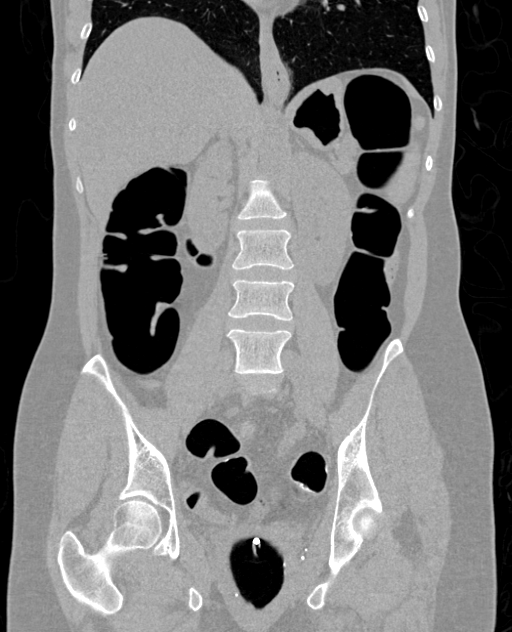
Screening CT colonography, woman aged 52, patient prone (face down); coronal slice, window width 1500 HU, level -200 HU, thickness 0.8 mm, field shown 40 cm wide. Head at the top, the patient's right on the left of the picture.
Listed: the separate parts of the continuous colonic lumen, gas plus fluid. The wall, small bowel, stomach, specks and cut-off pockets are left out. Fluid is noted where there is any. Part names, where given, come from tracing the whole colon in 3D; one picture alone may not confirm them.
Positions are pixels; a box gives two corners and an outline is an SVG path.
Colon lumen: 9 pieces.
Hepatic flexure running into the ascending colon, on the patient's right, at x1=101 y1=168 x2=185 y2=373: 4.0 cm wide. Sigmoid colon, on the patient's right, at x1=186 y1=420 x2=239 y2=456: 2.1 cm wide. Sigmoid colon, near the midline, at x1=212 y1=457 x2=256 y2=503: 2.4 cm wide. Rectum, near the midline, at x1=231 y1=538 x2=282 y2=607: 3.4 cm wide, gas, with bright residue at its wall. Sigmoid colon, on the patient's left, at x1=292 y1=452 x2=325 y2=491: 2.2 cm wide, gas-filled; some tagged residue lies along the wall. Descending colon near the sigmoid colon, on the patient's left, at x1=334 y1=252 x2=390 y2=370: 3.8 cm wide. Descending colon running into the left colic (splenic) flexure, on the patient's left, at x1=344 y1=75 x2=410 y2=149: 4.9 cm wide. Descending colon, on the patient's left, at x1=351 y1=194 x2=400 y2=256: 3.1 cm wide. Descending colon, on the patient's left, at x1=357 y1=152 x2=401 y2=186: 2.5 cm wide.